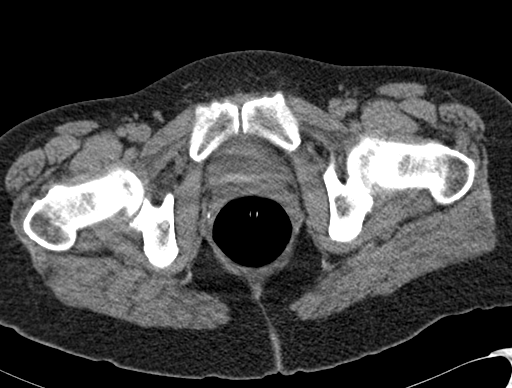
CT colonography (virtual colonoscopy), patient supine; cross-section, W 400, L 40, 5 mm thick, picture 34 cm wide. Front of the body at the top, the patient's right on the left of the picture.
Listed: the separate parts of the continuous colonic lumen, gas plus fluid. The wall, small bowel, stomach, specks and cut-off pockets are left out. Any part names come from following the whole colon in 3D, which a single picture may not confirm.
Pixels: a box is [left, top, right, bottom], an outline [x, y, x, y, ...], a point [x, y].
Level: about 16 cm below the top of the iliac crests. One piece of colon lumen.
1. Rectum, near the midline: [214, 200, 289, 263]; 4.1 cm wide; gas-filled, no fluid.
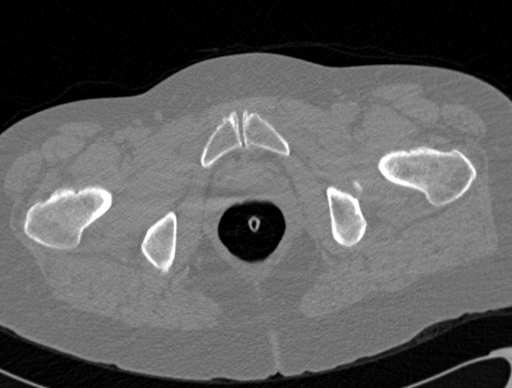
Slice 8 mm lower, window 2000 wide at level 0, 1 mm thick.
Colon lumen: one piece.
1. Rectum, near the midline: [218, 203, 284, 260]; 3.7 cm wide; filled with gas.
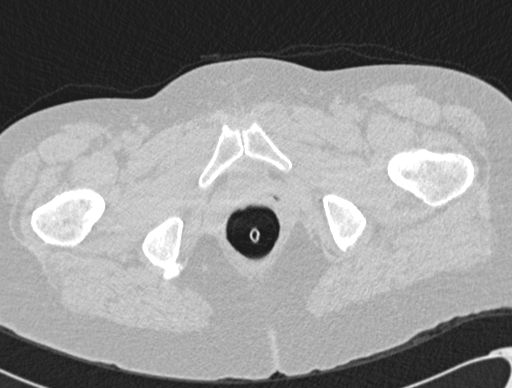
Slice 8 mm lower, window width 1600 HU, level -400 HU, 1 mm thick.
The open lumen of the colon shows in one place.
1. Rectum, near the midline: [227, 208, 278, 256]; 3.1 cm wide; filled with gas.